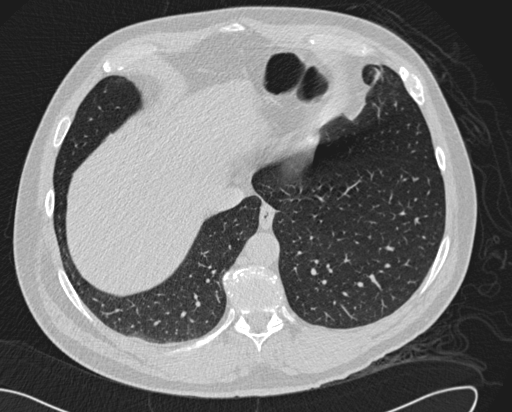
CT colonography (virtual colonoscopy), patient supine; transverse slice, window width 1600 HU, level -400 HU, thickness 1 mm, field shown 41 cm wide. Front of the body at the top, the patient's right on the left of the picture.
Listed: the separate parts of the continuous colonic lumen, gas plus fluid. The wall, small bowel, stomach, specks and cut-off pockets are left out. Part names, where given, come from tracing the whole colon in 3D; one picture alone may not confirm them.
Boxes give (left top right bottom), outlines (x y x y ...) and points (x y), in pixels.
Level: about 21 cm above the top of the iliac crests. Colon lumen: 2 pieces.
1. Loop of colon, near the midline: (266 53 302 93); 2.7 cm wide; gas-filled, no fluid.
2. Loop of colon, on the patient's left: outline (311 67 316 72 316 75 320 77 320 81 325 83 325 87 321 92 317 92 312 97 304 98 302 95 303 92 299 92 304 85 302 84 304 75); 1.4 cm wide; gas only.
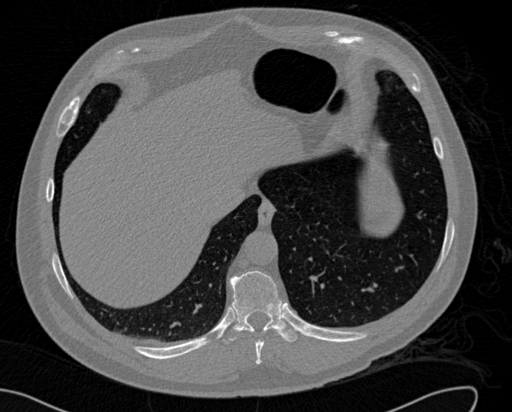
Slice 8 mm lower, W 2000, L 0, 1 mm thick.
Colon lumen: 2 pieces.
1. Loop of colon, on the patient's left: (254 49 335 112); 4.5 cm wide; no fluid.
2. Loop of colon, on the patient's left: (328 90 343 111); 0.8 cm wide; gas only.
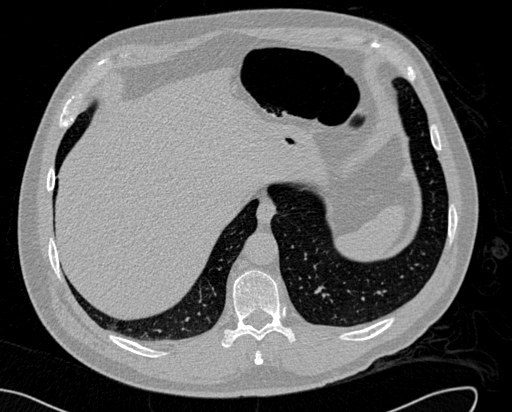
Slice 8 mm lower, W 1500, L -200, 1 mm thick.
One piece of colon lumen.
1. Loop of colon, on the patient's left: (241 48 359 125); 5.2 cm wide; no fluid.